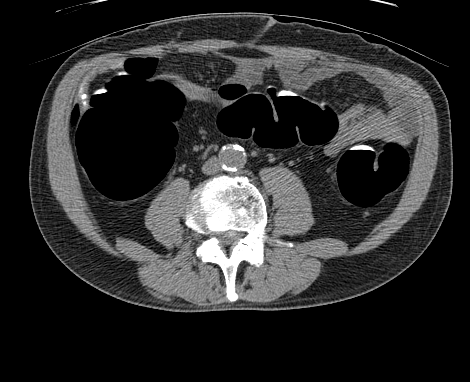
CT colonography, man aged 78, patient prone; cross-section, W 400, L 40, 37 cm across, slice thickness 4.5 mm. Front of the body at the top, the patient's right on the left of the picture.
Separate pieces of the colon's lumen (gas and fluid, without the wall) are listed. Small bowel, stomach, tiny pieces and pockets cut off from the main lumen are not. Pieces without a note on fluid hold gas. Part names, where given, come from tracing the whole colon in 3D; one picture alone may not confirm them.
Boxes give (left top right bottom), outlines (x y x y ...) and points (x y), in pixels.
Level: about 2 cm above the iliac crests. 3 separate pieces of colon lumen.
| Part | Side | Place | Width | Content |
| --- | --- | --- | --- | --- |
| colonic loop | on the patient's right | (76 77 182 198) | 6.2 cm | gas-filled; some tagged residue lies along the wall |
| colonic loop | on the patient's left | outline (270 89 275 99 298 97 322 112 332 113 336 121 332 135 323 142 310 144 302 139 300 126 296 123 293 126 296 141 290 145 273 146 257 142 254 138 257 128 253 124 246 137 223 131 219 124 220 114 250 95 266 99 272 121 278 125 280 117) | 2.5 cm | gas-filled; some tagged residue lies along the wall |
| colonic loop | on the patient's left | (338 145 407 205) | 2.9 cm | about 5% fluid, contrast-tagged, about 640 HU, up to 5 mm deep, fluid at (350 145 371 151) |
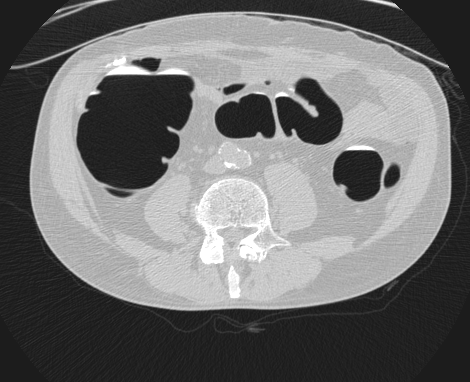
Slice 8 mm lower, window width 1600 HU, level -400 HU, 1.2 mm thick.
Colon lumen: 5 pieces.
| Part | Side | Place | Width | Content |
| --- | --- | --- | --- | --- |
| colonic loop | on the patient's right | (77 58 192 188) | 6.7 cm | 5% of it is fluid, tagged bright, near 660 HU, up to 15 mm deep, fluid at (106 58 147 76) and (157 69 188 76) |
| colonic loop | near the midline | (215 94 274 137) | 2.8 cm | gas |
| colonic loop | on the patient's left | outline (302 79 315 81 340 112 340 129 337 135 327 142 305 141 293 127 287 135 280 123 276 103 279 97 291 99 313 118 319 115 316 106 296 91 297 84) | 2.1 cm | gas-filled; some tagged residue lies along the wall |
| colonic loop | on the patient's left | (333 145 382 200) | 3.4 cm | 5% of it is fluid, contrast-tagged, about 580 HU, up to 5 mm deep, fluid at (345 145 373 150) |
| colonic loop | on the patient's left | (384 166 399 186) | 0.9 cm | gas |
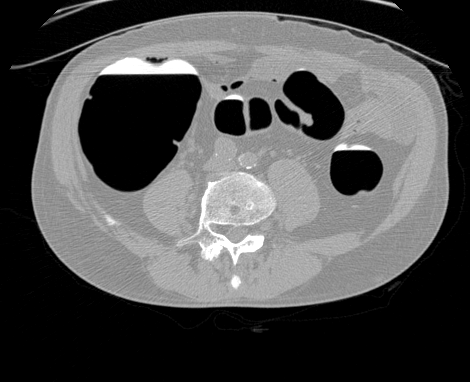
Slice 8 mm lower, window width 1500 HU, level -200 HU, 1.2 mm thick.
Colon lumen: 6 pieces.
| Part | Side | Place | Width | Content |
| --- | --- | --- | --- | --- |
| colonic loop | on the patient's right | (79 57 200 190) | 7.3 cm | 10% of it is fluid, tagged bright, near 660 HU, up to 16 mm deep, fluid at (99 57 196 76) |
| colonic loop | near the midline | (215 95 244 134) | 2.1 cm | fluid fills about 10%, tagged bright, near 690 HU, up to 5 mm deep, fluid at (225 95 242 101) |
| colonic loop | near the midline | (250 98 271 128) | 1.6 cm | gas |
| colonic loop | on the patient's left | outline (277 100 279 100 290 111 297 114 298 126 284 122 280 118 275 107 275 102) | 1.0 cm | gas |
| colonic loop | on the patient's left | outline (300 71 312 74 333 94 342 107 343 119 340 127 328 138 320 139 305 133 302 126 310 127 314 123 312 114 295 104 283 90 287 79 293 73) | 2.6 cm | gas |
| colonic loop | on the patient's left | (330 144 382 194) | 3.5 cm | fluid fills about 10%, tagged (610 HU), up to 6 mm deep, fluid at (335 144 371 151) |